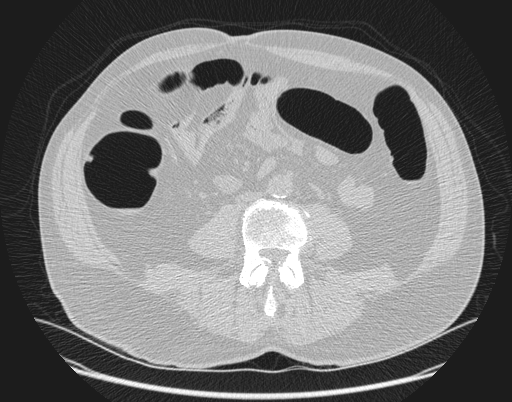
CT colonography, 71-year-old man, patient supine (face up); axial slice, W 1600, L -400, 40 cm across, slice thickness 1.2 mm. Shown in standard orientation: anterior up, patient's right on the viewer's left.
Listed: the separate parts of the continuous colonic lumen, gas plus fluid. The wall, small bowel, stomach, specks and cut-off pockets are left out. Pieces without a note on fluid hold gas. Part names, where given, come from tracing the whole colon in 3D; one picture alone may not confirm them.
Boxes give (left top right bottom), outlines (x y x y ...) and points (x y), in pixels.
Height: about 1 cm above the top of the iliac crests. 5 separate pieces of colon lumen.
| Part | Side | Place | Width |
| --- | --- | --- | --- |
| upper cecum or lowest ascending colon | on the patient's right | (84 132 160 207) | 4.6 cm |
| cecum | on the patient's right | (121 111 151 128) | 1.3 cm |
| transverse colon | on the patient's right | (161 73 180 91) | 0.9 cm |
| sigmoid colon | on the patient's left | outline (291 89 318 91 355 109 371 130 367 147 351 153 286 121 277 104 282 94) | 3.4 cm |
| descending colon | on the patient's left | outline (393 86 406 92 422 129 426 151 424 170 418 178 404 179 398 173 393 163 394 155 385 139 385 130 373 110 376 97) | 3.0 cm |
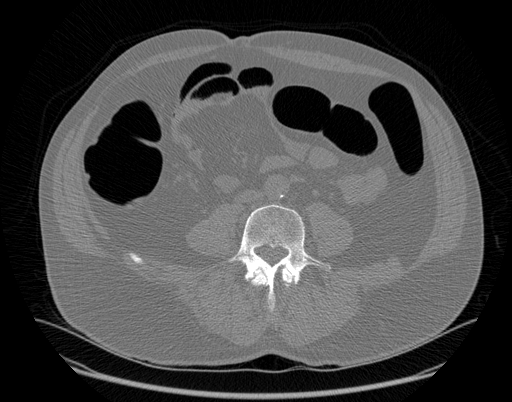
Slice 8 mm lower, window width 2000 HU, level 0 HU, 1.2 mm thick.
3 separate pieces of colon lumen.
| Part | Side | Place | Width |
| --- | --- | --- | --- |
| cecum near the ascending colon | on the patient's right | (84 101 161 204) | 5.0 cm |
| sigmoid colon | on the patient's left | outline (293 86 307 87 324 95 329 101 330 111 341 105 361 114 376 135 374 149 366 154 347 152 324 135 322 129 310 131 282 123 274 113 273 101 280 90) | 3.3 cm |
| descending colon near the sigmoid colon | on the patient's left | outline (391 82 406 89 419 124 422 163 412 174 400 167 382 123 369 106 371 93) | 3.0 cm |
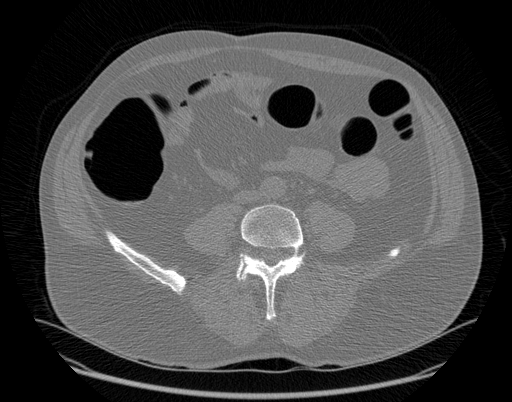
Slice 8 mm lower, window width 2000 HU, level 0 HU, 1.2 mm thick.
6 separate pieces of colon lumen.
| Part | Side | Place | Width |
| --- | --- | --- | --- |
| cecum near the ascending colon | on the patient's right | (85 98 163 200) | 5.4 cm |
| cecum | on the patient's right | (154 96 167 109) | 0.6 cm |
| sigmoid colon | near the midline | (269 85 314 127) | 3.1 cm |
| sigmoid colon | on the patient's left | (342 118 376 155) | 2.4 cm |
| sigmoid-descending junction | on the patient's left | (369 80 408 115) | 2.5 cm |
| descending colon | on the patient's left | (394 115 410 130) | 0.9 cm |